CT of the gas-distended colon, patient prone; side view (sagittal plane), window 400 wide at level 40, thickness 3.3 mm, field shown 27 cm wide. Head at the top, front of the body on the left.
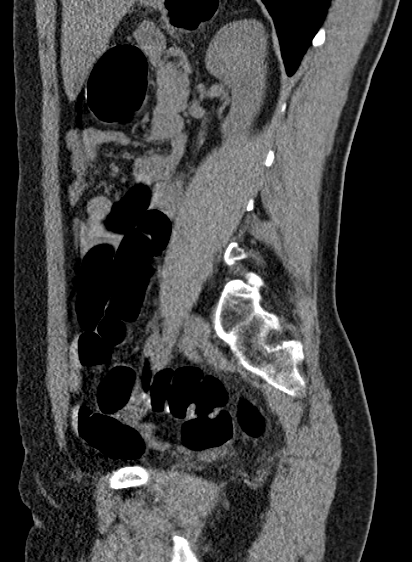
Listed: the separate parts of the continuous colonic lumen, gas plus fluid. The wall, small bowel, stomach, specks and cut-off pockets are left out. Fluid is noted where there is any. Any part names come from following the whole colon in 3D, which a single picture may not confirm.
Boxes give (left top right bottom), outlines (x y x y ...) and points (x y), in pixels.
The plane lies 3 cm left of the midline. The open lumen of the colon shows in 4 places.
1. Transverse colon: (86 46 145 121); 3.5 cm wide.
2. Sigmoid colon: (99 367 132 411); 1.8 cm wide.
3. Sigmoid colon: outline (185 367 201 373 196 380 199 384 203 384 208 376 220 384 225 394 223 404 212 405 202 416 209 421 217 420 224 414 228 416 231 433 224 441 195 449 186 443 184 426 200 416 196 400 189 401 182 416 174 414 167 396 161 401 161 409 154 408 156 377 170 371 166 383 172 387 176 383 178 370); 1.9 cm wide.
4. Upper rectum or lowest sigmoid colon: (241 408 259 431); 1.1 cm wide.